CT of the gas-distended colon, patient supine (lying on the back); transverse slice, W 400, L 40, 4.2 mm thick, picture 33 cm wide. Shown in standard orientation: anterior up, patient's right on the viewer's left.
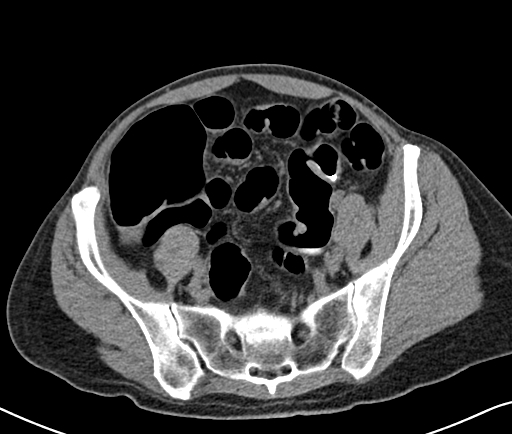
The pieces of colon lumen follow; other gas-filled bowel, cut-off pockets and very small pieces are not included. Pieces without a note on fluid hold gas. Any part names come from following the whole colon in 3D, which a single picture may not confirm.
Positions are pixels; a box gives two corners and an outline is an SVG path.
Level: about 5 cm below the top of the iliac crests. 5 separate pieces of colon lumen.
Loop of colon, on the patient's right, at x1=110 y1=106 x2=204 y2=224: 5.1 cm wide. Loop of colon, near the midline, at x1=210 y1=245 x2=248 y2=297: 2.2 cm wide. Loop of colon, on the patient's left, at outline M296 151L303 154V163L308 170L330 188L326 205L331 216L329 233L320 249L314 252L305 251L302 245L285 238L281 231L287 224L292 225L288 235L293 239L309 230L308 224L297 217L301 207L291 193L290 182L293 177L290 160Z: 2.1 cm wide, 5% of it is fluid, contrast-tagged, about 230 HU, up to 4 mm deep, fluid at x1=303 y1=246 x2=320 y2=252. Loop of colon, on the patient's left, at x1=316 y1=146 x2=335 y2=174: 1.1 cm wide. Loop of colon, on the patient's left, at outline M359 125L368 126L380 140L381 151L378 162L375 166H370L369 158L361 155L354 157V160L357 162V166H355V161L351 160L347 153V146L352 150L357 147L358 141L354 136L353 131Z: 1.5 cm wide.